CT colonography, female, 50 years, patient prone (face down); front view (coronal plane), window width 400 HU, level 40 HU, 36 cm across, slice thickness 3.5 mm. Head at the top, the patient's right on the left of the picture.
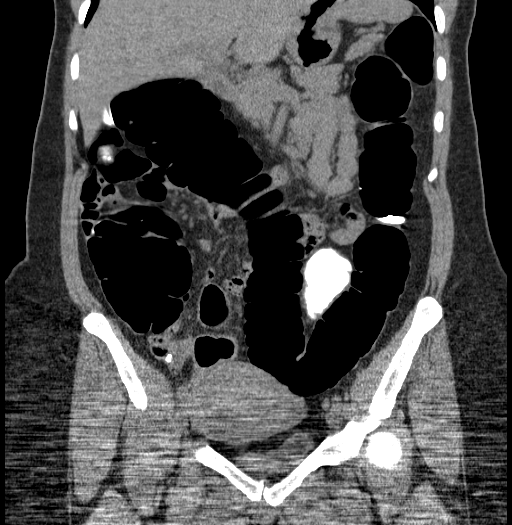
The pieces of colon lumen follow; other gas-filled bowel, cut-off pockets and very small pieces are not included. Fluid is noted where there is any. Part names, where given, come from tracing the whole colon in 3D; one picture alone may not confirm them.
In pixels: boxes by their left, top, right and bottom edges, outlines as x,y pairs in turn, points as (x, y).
Colon lumen: 10 pieces.
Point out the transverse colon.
Transverse colon running into the hepatic flexure, on the patient's right, outline (161,82,174,82,175,87,185,82,196,83,199,88,191,96,194,99,207,91,218,101,214,113,221,114,219,122,233,126,235,138,245,143,260,164,257,172,237,182,232,191,257,178,265,179,230,201,204,195,187,182,179,185,173,181,168,172,175,163,171,160,160,164,147,153,148,147,159,144,158,140,153,138,144,145,131,140,127,130,135,125,133,118,128,116,122,127,115,122,112,112,112,105,122,95), 4.7 cm wide, gas-filled; some tagged residue lies along the wall; near the midline, (l=246, t=195, r=276, b=212), 0.8 cm wide; on the patient's left, outline (288,216,300,224,300,235,289,241,300,247,300,256,282,261,298,263,299,288,289,293,296,296,303,337,296,363,333,305,351,289,363,294,352,282,355,272,365,271,357,268,354,255,364,233,375,227,399,231,408,253,402,288,383,312,368,349,332,385,315,392,295,391,257,365,247,341,247,305,253,301,246,299,246,290,256,258,252,233,263,222), 3.8 cm wide; on the patient's left, (l=353, t=58, r=409, b=120), 3.5 cm wide; on the patient's left, (l=361, t=125, r=414, b=215), 3.7 cm wide, gas, with bright residue at its wall.
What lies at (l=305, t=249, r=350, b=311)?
Descending colon near the sigmoid colon, 2.2 cm wide, filled with fluid, contrast-tagged, about 810 HU.
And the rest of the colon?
Cecum, on the patient's right, (l=89, t=208, r=190, b=330), 4.5 cm wide, a trace of fluid.
Sigmoid colon, on the patient's right, (l=196, t=337, r=231, b=365), 1.6 cm wide.
Sigmoid colon, on the patient's right, (l=201, t=286, r=223, b=322), 1.5 cm wide.
Left colic (splenic) flexure, on the patient's left, (l=389, t=17, r=431, b=76), 2.9 cm wide.